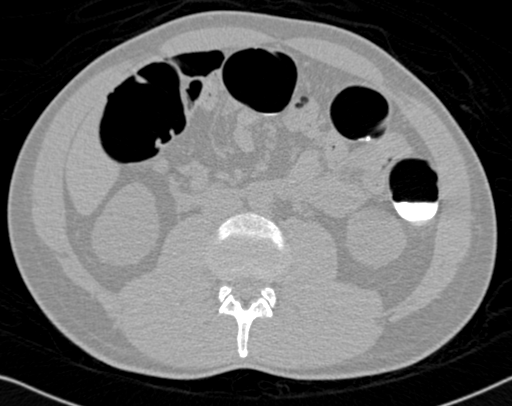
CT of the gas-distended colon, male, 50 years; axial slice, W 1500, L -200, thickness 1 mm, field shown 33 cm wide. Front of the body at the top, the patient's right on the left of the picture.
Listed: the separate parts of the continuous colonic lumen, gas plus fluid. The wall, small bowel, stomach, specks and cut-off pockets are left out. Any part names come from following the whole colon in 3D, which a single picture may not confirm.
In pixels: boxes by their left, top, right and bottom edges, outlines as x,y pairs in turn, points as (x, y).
The fluid lies against the posterior wall of the bowel, so the patient is supine (face up).
Level: about 6 cm above the top of the iliac crests. Colon lumen: 4 pieces.
1. Ascending colon near the hepatic flexure, on the patient's right: (l=100, t=63, r=185, b=162); 4.0 cm wide; filled with gas.
2. Transverse colon, near the midline: (l=223, t=49, r=296, b=112); 3.6 cm wide; no fluid.
3. Transverse colon, on the patient's left: (l=331, t=87, r=387, b=138); 3.1 cm wide; gas-filled, no fluid.
4. Descending colon, on the patient's left: (l=390, t=159, r=437, b=223); 2.8 cm wide; about 30% fluid, contrast-tagged, about 1330 HU, up to 16 mm deep, fluid at (l=394, t=199, r=436, b=223).